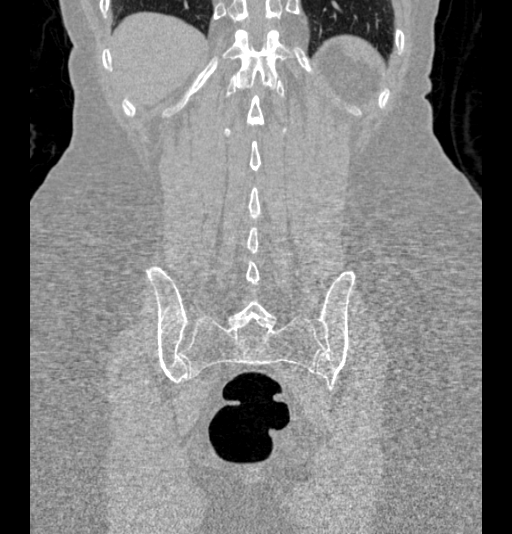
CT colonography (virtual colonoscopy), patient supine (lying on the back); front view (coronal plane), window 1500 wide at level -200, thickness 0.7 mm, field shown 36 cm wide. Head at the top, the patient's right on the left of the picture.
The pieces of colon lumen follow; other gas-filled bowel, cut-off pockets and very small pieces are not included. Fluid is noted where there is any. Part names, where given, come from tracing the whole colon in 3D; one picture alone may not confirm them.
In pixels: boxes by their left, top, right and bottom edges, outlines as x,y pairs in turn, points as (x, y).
The open lumen of the colon shows in one place.
1. Rectum near the sigmoid colon, near the midline: (l=209, t=373, r=288, b=461); 3.9 cm wide.